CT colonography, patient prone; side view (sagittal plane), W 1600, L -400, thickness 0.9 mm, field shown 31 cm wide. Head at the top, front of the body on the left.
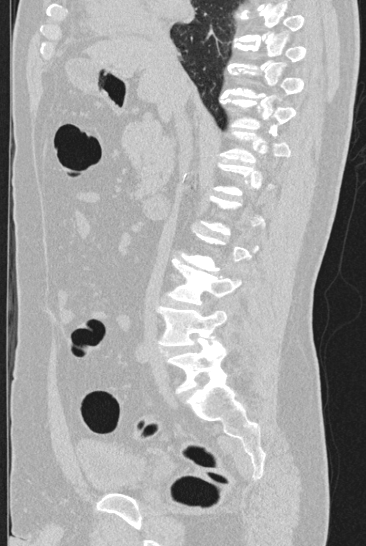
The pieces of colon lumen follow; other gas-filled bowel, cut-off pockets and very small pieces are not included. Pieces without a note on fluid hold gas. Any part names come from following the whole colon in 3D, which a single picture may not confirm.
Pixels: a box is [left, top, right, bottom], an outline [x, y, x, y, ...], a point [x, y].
The plane lies 2 cm right of the midline. The open lumen of the colon shows in 7 places.
| Part | Place | Width |
| --- | --- | --- |
| transverse colon | [54, 124, 100, 170] | 3.0 cm |
| sigmoid colon | [72, 320, 104, 346] | 1.4 cm |
| sigmoid colon | [82, 391, 118, 432] | 3.0 cm |
| rectosigmoid region | [144, 425, 155, 434] | 0.7 cm |
| rectum | [172, 476, 218, 506] | 2.4 cm |
| rectum near the sigmoid colon | outline [188, 447, 202, 448, 207, 454, 211, 456, 214, 462, 213, 466, 202, 465, 187, 456, 184, 452] | 1.2 cm |
| rectum | [209, 473, 225, 482] | 0.5 cm |